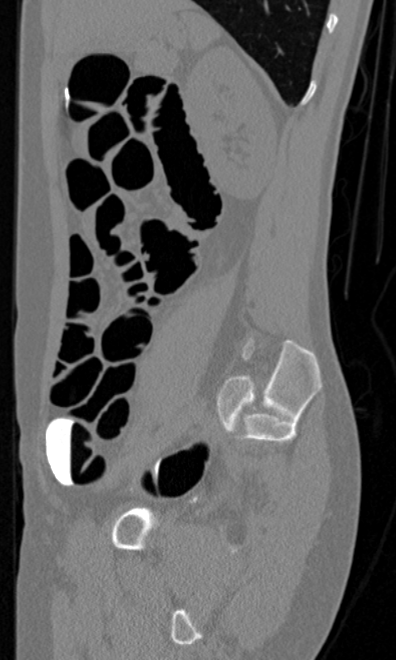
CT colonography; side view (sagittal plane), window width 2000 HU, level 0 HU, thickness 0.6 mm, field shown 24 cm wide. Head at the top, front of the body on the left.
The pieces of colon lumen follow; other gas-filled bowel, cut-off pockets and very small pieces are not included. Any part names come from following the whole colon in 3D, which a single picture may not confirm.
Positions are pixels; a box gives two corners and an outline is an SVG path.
Patient prone (lying on the front): fluid settles along the front wall.
The plane lies 5 cm left of the midline. Colon lumen: 4 pieces.
Sigmoid colon at x1=46 y1=420 x2=104 y2=485: 2.3 cm wide, fluid fills about 60%, contrast-tagged, about 1180 HU, up to 17 mm deep, fluid at x1=46 y1=420 x2=74 y2=485. Transverse colon near the splenic flexure at outline M88 56L116 57L126 65L128 78L111 104L96 100L70 99L74 104L95 112L84 119L75 120L69 111L71 102L67 103L64 92L75 65Z: 2.7 cm wide, under 5% fluid, tagged bright, near 940 HU, up to 5 mm deep, fluid at x1=64 y1=88 x2=72 y2=103. Sigmoid colon at x1=144 y1=472 x2=155 y2=494: 0.5 cm wide, gas only. Sigmoid colon at x1=159 y1=444 x2=207 y2=495: 2.2 cm wide, gas, with bright residue at its wall.